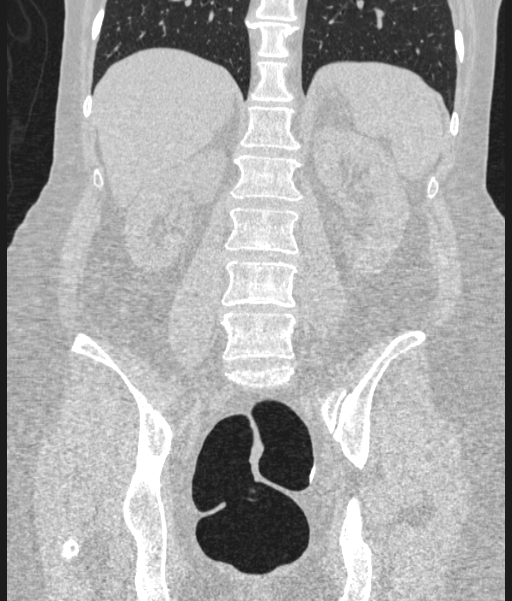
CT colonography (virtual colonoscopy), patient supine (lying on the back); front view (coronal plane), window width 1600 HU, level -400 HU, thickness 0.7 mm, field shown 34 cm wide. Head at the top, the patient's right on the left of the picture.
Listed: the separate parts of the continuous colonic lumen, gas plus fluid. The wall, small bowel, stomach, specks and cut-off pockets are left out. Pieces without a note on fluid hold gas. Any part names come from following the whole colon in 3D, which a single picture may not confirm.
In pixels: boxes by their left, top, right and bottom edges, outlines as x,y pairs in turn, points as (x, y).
Colon lumen: 2 pieces.
Rectum near the sigmoid colon, across the midline, at outline (233,416,248,420,252,441,247,460,253,481,289,497,300,508,308,528,307,545,297,558,261,574,242,571,227,561,209,557,196,535,199,520,227,505,223,500,203,511,195,504,193,478,198,456,215,425): 5.4 cm wide. Sigmoid colon near the rectum, near the midline, at (l=252, t=401, r=312, b=489): 3.3 cm wide, gas-filled; some tagged residue lies along the wall.